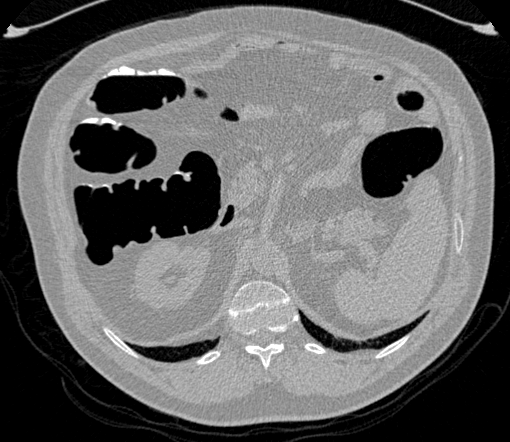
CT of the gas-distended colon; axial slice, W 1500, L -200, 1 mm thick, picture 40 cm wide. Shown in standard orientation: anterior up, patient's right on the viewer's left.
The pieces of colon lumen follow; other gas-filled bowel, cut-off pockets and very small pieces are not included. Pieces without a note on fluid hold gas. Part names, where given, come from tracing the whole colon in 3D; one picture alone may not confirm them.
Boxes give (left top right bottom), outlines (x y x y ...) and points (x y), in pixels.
Patient prone: fluid settles along the anterior wall.
The slice lies about 13 cm above the iliac crests. 4 separate pieces of colon lumen.
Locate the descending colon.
On the patient's left, (362 128 442 196), 3.8 cm wide.
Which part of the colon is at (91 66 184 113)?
Transverse colon, 3.4 cm wide, fluid fills about 15%, tagged bright, near 780 HU, fluid at (103 66 176 78).
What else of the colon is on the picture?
Right colic (hepatic) flexure, on the patient's right, (70 118 155 172), 3.5 cm wide, fluid fills about 5%, tagged (760 HU), up to 7 mm deep, fluid at (82 118 119 126).
Ascending colon, on the patient's right, outline (194 151 212 159 219 177 219 208 212 223 194 232 189 232 184 224 183 234 167 237 161 237 154 224 147 241 131 239 124 246 114 244 107 262 93 262 86 250 89 241 79 223 75 189 86 186 91 194 105 187 112 194 114 184 130 179 138 190 141 181 148 183 158 178 162 180 160 189 166 192 173 175 191 181 193 172 181 170 180 166), 4.0 cm wide, gas-filled; some tagged residue lies along the wall.